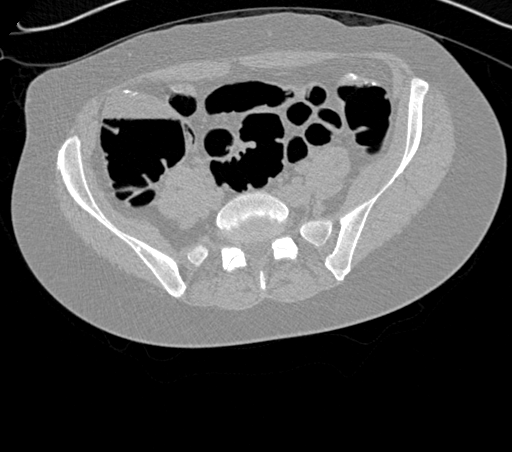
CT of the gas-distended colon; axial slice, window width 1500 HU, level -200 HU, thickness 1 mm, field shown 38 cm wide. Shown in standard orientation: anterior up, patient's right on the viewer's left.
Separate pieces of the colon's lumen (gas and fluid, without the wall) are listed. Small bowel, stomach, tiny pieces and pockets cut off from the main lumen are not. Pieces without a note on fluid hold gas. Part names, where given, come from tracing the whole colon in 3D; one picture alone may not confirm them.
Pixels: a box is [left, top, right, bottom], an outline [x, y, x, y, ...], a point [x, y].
The fluid lies against the anterior wall of the bowel, so the patient is prone.
The slice lies about 4 cm below the top of the iliac crests. 4 separate pieces of colon lumen.
Cecum, on the patient's right, at [101, 92, 184, 187]: 4.2 cm wide, 25% of it is fluid, untagged (40 HU), up to 22 mm deep, fluid at [105, 92, 172, 120]. Cecum, on the patient's right, at [130, 190, 154, 205]: 0.8 cm wide. Sigmoid colon, near the midline, at outline [252, 114, 278, 116, 283, 134, 273, 140, 282, 145, 282, 167, 274, 176, 268, 176, 261, 186, 255, 187, 247, 182, 246, 189, 238, 191, 225, 181, 219, 185, 211, 170, 211, 162, 229, 163, 233, 157, 237, 162, 242, 157, 240, 152, 244, 155, 248, 148, 257, 146, 254, 140, 245, 141, 240, 137, 243, 121]: 2.4 cm wide. Sigmoid colon near the descending colon, on the patient's left, at outline [349, 74, 379, 84, 385, 92, 383, 98, 388, 100, 388, 125, 377, 150, 369, 151, 369, 145, 356, 140, 357, 134, 367, 131, 370, 128, 368, 126, 359, 125, 352, 129, 348, 123, 346, 101, 339, 95, 338, 89, 342, 78]: 2.9 cm wide, fluid fills about 15%, about 110 HU, up to 10 mm deep, fluid at [340, 74, 380, 87].